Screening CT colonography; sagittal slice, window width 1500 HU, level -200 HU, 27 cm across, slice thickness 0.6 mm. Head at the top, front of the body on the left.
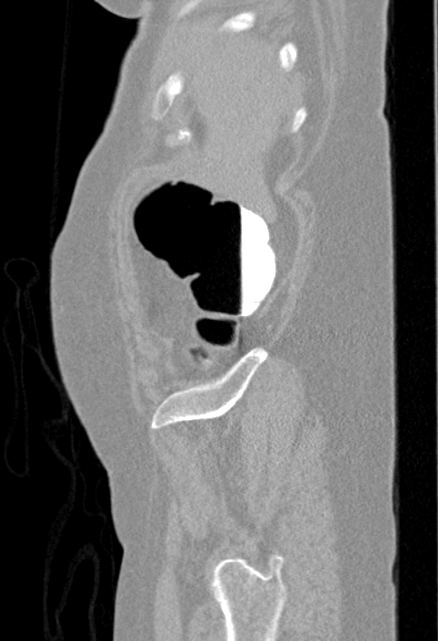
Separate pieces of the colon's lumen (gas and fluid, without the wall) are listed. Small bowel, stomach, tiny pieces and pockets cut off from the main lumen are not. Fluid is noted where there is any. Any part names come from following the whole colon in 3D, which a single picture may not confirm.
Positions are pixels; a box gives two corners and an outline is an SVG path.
Position: supine (face up), as the fluid layers on the posterior side.
The plane lies 12 cm right of the midline. Colon lumen: 2 pieces.
Colonic loop at outline M180 182L209 192L211 206L217 202L235 203L264 221L275 272L271 286L251 312L235 314L204 309L191 287L201 274L194 272L181 277L167 260L153 254L140 241L134 219L137 207L165 184L176 186Z: 5.0 cm wide, about 25% fluid, tagged bright, near 910 HU, up to 24 mm deep, fluid at x1=238 y1=206 x2=275 y2=312. Colonic loop at x1=197 y1=319 x2=232 y2=343: 1.4 cm wide.